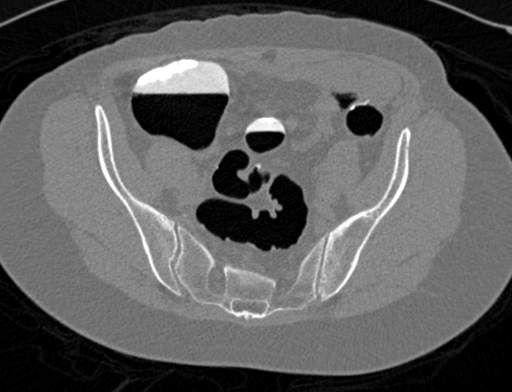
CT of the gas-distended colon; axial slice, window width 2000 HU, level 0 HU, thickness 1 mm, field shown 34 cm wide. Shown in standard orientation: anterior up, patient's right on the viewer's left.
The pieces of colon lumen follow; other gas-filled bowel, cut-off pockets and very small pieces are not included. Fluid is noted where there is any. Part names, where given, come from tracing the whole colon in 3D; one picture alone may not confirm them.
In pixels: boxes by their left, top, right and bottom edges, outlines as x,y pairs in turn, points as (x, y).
Position: prone, as the fluid layers on the anterior side.
Height: about 7 cm below the top of the iliac crests. Colon lumen: 5 pieces.
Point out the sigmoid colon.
Across the midline, outline (281,175,301,190,306,208,300,234,287,247,271,244,269,249,262,249,248,240,238,241,229,236,223,239,198,219,199,206,209,200,243,205,250,210,253,220,261,211,275,219,276,211,281,211,283,205,276,197,272,198,270,189), 2.3 cm wide; near the midline, outline (236,150,243,152,247,156,246,165,235,171,236,176,248,184,250,182,249,176,255,169,262,179,257,189,250,189,243,197,219,192,213,182,213,176,223,158,229,152), 1.6 cm wide; near the midline, (l=246, t=118, r=284, b=151), 2.1 cm wide, 45% of it is fluid, tagged (900 HU), up to 11 mm deep, fluid at (l=246, t=118, r=284, b=134); on the patient's left, (l=347, t=106, r=381, b=134), 1.8 cm wide, gas-filled; some tagged residue lies along the wall.
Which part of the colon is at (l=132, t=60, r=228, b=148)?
Cecum, 5.1 cm wide, about 40% fluid, tagged (760 HU), up to 24 mm deep, fluid at (l=136, t=60, r=228, b=96).